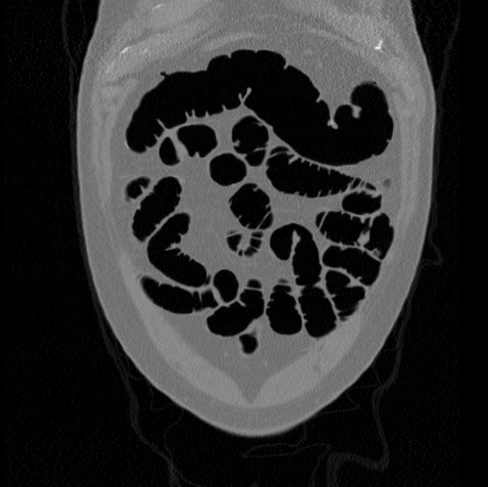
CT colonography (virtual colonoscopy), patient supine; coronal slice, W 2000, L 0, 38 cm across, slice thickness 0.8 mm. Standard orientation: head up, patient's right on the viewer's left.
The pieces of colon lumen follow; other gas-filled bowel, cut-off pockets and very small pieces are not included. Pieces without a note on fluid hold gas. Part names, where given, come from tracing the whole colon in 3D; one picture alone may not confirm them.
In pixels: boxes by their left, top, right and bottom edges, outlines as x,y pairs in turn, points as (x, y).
The open lumen of the colon shows in one place.
1. Transverse colon, across the midline: outline (239,50,279,54,284,70,289,65,305,75,318,92,315,101,326,104,326,125,335,130,340,106,360,117,362,107,352,102,355,89,376,87,392,122,383,150,337,165,302,156,245,104,250,86,242,96,237,93,234,107,222,103,220,112,206,109,203,116,192,108,191,115,184,112,184,122,171,127,156,118,162,130,153,134,153,144,140,151,128,144,134,113,165,79,161,73,205,72,213,58,230,58); 4.6 cm wide.